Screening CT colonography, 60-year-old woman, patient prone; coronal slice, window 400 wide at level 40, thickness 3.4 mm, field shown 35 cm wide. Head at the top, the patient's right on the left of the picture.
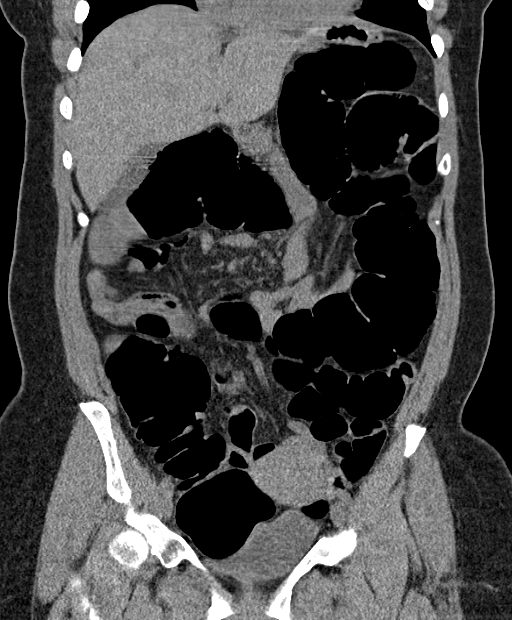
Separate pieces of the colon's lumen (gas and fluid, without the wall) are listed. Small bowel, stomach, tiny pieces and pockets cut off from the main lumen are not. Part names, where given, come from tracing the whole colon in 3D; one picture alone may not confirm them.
Boxes give (left top right bottom), outlines (x y x y ...) and points (x y), in pixels.
Colon lumen: 9 pieces.
Colon, on the patient's right, at (87 216 140 262): 2.6 cm wide, fluid-filled, almost no gas, not tagged, about 40 HU. Colon, on the patient's right, at outline (132 336 154 347 162 345 163 364 171 361 172 351 176 352 174 362 181 355 199 359 209 380 203 410 195 408 192 421 165 441 152 445 142 432 139 436 138 433 160 415 131 418 121 400 123 393 115 390 107 370 109 359): 3.8 cm wide, gas-filled, no fluid. Colon, on the patient's right, at outline (214 130 220 130 234 144 232 155 238 172 245 162 272 181 289 215 289 224 254 230 246 227 245 218 234 227 215 225 208 219 206 202 200 193 195 198 200 208 195 224 151 236 131 210 130 199 161 164 158 159 166 148 187 138 211 135): 4.0 cm wide, filled with gas. Colon, on the patient's right, at outline (193 433 199 433 200 439 203 441 208 441 213 437 220 440 222 450 219 460 215 467 210 468 202 476 202 472 198 469 191 475 178 476 167 469 166 465 190 450 194 444 189 443 164 460 161 460 158 454 161 448 168 443): 1.9 cm wide, no fluid. Colon, near the midline, at outline (232 471 243 472 268 499 273 511 267 518 254 522 233 552 212 556 179 525 177 508 187 493): 4.7 cm wide, gas-filled, no fluid. Colon, near the midline, at (211 304 259 337): 2.1 cm wide, gas only. Colon, on the patient's left, at outline (384 43 407 52 412 71 399 86 439 119 430 147 432 175 413 175 414 159 422 156 410 156 395 144 391 160 386 155 374 165 357 160 348 119 360 95 338 99 321 86 325 103 343 109 343 147 333 152 333 161 346 159 344 184 405 181 406 190 396 197 413 206 398 215 415 215 407 230 425 223 438 274 429 291 434 314 415 346 405 354 393 346 393 360 383 365 352 368 332 354 315 361 285 354 274 329 284 316 302 311 314 320 314 307 339 294 372 324 353 286 364 275 383 280 387 275 363 267 354 226 389 201 337 210 331 200 345 185 317 197 291 163 279 105 286 77 299 71 300 58 336 48 366 54): 4.3 cm wide, almost all gas. Colon, on the patient's left, at (277 364 309 389): 1.4 cm wide, no fluid. Colon, on the patient's left, at outline (326 366 343 375 347 387 353 377 360 378 362 383 376 373 382 373 391 379 393 371 396 370 403 385 401 397 385 417 351 413 345 405 338 403 316 383 315 376): 2.7 cm wide, gas-filled, no fluid.